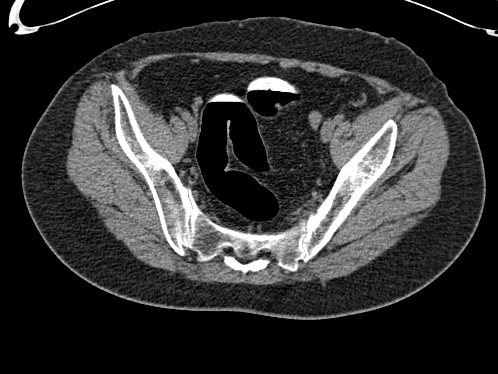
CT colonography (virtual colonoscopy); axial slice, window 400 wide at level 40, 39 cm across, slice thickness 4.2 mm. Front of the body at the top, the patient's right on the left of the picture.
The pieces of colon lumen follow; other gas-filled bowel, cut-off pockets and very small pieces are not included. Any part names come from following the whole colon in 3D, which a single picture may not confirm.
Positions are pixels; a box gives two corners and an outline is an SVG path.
The fluid lies against the front wall of the bowel, so the patient is prone (lying on the front).
The slice lies about 8 cm below the top of the iliac crests. Colon lumen: 2 pieces.
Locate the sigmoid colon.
Near the midline, outline M223 94L240 99L253 118L264 151V165L253 167L236 154L232 120L228 117L224 123L226 162L222 171L247 175L272 195L276 207L264 217L247 215L223 201L209 187L199 162L204 112L212 98Z, 2.6 cm wide, 5% of it is fluid, tagged bright, near 280 HU, up to 8 mm deep, fluid at x1=210 y1=94 x2=241 y2=103; near the midline, x1=248 y1=77 x2=293 y2=113, 2.2 cm wide, about 50% fluid, tagged (380 HU), up to 13 mm deep, fluid at x1=248 y1=77 x2=293 y2=93.
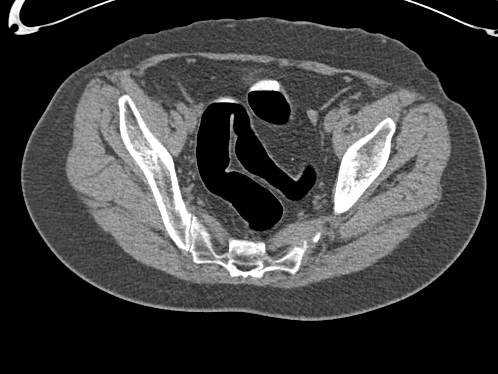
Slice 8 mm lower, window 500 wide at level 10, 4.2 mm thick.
Colon lumen: 2 pieces.
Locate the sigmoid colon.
Across the midline, outline M219 99H231L243 109L247 128L272 163L293 182L297 183L307 173L312 176L304 193L291 197L246 168L236 151L241 135L235 129L236 112L229 113L228 159L223 172L249 179L281 207L280 216L263 228L254 227L231 200L211 190L201 175L198 134L203 115Z, 2.7 cm wide, under 5% fluid, up to 5 mm deep, fluid at x1=215 y1=99 x2=235 y2=104; near the midline, x1=249 y1=80 x2=288 y2=121, 2.5 cm wide, about 25% fluid, tagged bright, near 280 HU, up to 10 mm deep, fluid at x1=250 y1=80 x2=278 y2=92.
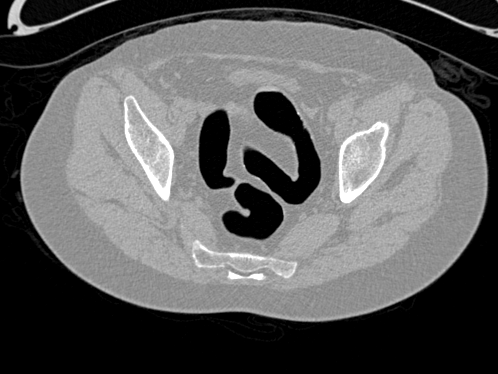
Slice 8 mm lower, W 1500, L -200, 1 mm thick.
The open lumen of the colon shows in 3 places.
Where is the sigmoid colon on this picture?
On the patient's right, x1=199 y1=110 x2=233 y2=188, 2.2 cm wide, gas only; sigmoid colon near the rectum, near the midline, outline M240 184H248L268 194L281 208L280 223L266 237L239 235L230 231L224 223L223 216L229 211L237 212L245 218L251 213L235 196V191Z, 2.5 cm wide, no fluid; on the patient's left, outline M265 87L276 89L290 102L319 160L318 182L299 203L286 201L259 176L248 171L244 163L245 152L253 150L269 159L292 182L300 175L293 139L269 127L255 112V98Z, 2.5 cm wide, a little fluid, up to 5 mm deep, fluid at x1=259 y1=87 x2=275 y2=92.